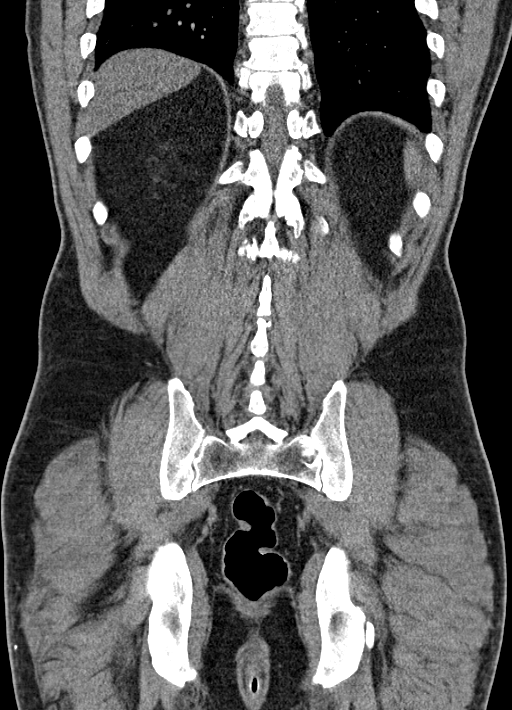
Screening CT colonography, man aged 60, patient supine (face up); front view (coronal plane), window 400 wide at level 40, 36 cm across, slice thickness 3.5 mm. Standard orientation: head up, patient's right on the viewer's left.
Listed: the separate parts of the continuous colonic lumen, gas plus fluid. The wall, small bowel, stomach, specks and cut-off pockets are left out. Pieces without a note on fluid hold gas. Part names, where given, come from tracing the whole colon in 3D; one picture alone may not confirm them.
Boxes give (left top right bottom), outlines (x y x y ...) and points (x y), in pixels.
The open lumen of the colon shows in one place.
1. Colonic loop, near the midline: outline (244 493 255 495 264 508 272 512 268 529 274 542 272 545 259 545 256 552 262 556 278 556 285 567 281 582 266 588 256 597 243 592 226 571 229 540 238 531 248 534 254 528 253 522 236 516 234 505); 2.8 cm wide.